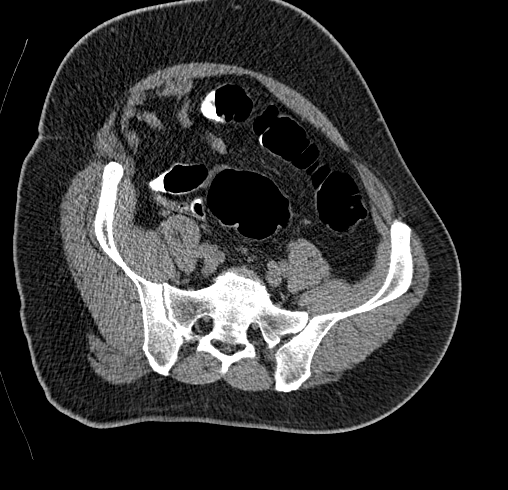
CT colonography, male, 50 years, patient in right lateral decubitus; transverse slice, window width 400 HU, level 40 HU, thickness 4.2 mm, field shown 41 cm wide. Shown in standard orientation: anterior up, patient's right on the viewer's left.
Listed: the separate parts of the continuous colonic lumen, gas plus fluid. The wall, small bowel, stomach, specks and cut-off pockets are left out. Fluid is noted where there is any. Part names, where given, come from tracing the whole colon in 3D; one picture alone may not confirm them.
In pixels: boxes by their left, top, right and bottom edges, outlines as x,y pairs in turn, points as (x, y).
Height: about 6 cm below the iliac crests. The open lumen of the colon shows in 7 places.
| Part | Side | Place | Width | Content |
| --- | --- | --- | --- | --- |
| sigmoid colon | on the patient's right | (l=203, t=104, r=218, b=118) | 0.8 cm | filled with fluid, contrast-tagged, about 960 HU |
| sigmoid colon | near the midline | (l=209, t=171, r=287, b=238) | 4.1 cm | gas |
| sigmoid colon | near the midline | (l=216, t=86, r=250, b=119) | 2.1 cm | gas |
| sigmoid colon | on the patient's left | outline (270,108,275,109,274,120,287,118,304,132,304,137,295,144,298,146,305,141,307,144,291,159,264,145,263,136,270,131,272,127,270,123,261,132,255,130,256,119) | 2.4 cm | gas |
| sigmoid colon | on the patient's left | outline (312,146,314,147,316,152,314,159,308,165,303,167,296,165,295,161) | 1.0 cm | gas |
| sigmoid colon | on the patient's left | (l=316, t=171, r=325, b=182) | 0.5 cm | gas |
| sigmoid colon | on the patient's left | outline (331,175,348,179,355,189,342,199,346,201,356,196,346,207,349,210,355,210,360,204,365,211,363,217,360,216,352,222,345,221,345,228,340,230,331,226,329,217,325,220,321,217,319,208,319,193,323,184) | 2.0 cm | gas |
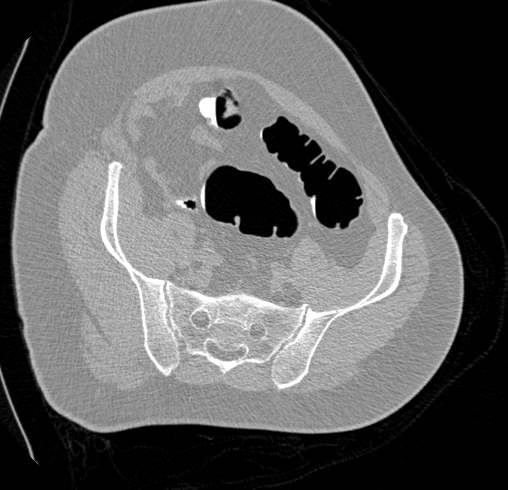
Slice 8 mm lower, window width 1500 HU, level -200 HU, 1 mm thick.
The open lumen of the colon shows in 4 places.
| Part | Side | Place | Width | Content |
| --- | --- | --- | --- | --- |
| sigmoid colon | on the patient's right | outline (205,98,214,98,214,118,216,125,212,122,210,116,205,116,201,112,199,105,200,102) | 1.2 cm | filled with fluid, tagged (1000 HU) |
| sigmoid colon | across the midline | (l=201, t=166, r=297, b=236) | 3.9 cm | under 5% fluid, tagged (810 HU), up to 4 mm deep, fluid at (l=201, t=189, r=205, b=204) |
| sigmoid colon | near the midline | outline (218,97,223,97,225,99,225,109,221,117,223,119,226,119,233,115,239,116,240,119,236,125,230,128,224,128,218,124,216,115,216,101) | 0.9 cm | gas |
| sigmoid colon | on the patient's left | outline (279,117,294,125,299,136,308,137,305,146,313,140,320,148,310,165,323,155,322,164,328,160,335,165,328,180,339,168,350,172,356,180,361,193,354,198,362,201,357,215,347,226,342,228,336,222,328,227,320,222,316,215,316,195,306,193,301,172,281,161,277,151,268,150,263,131) | 3.2 cm | gas, with bright residue at its wall |
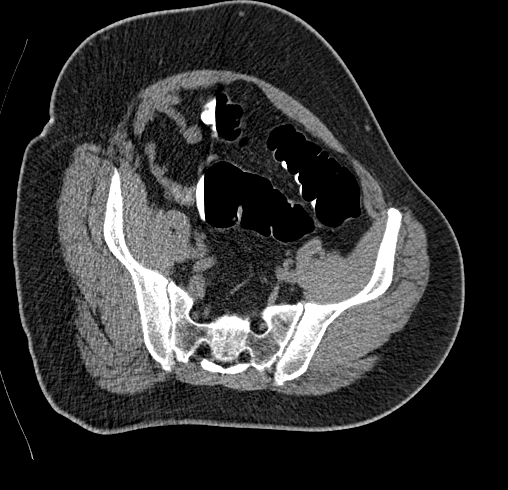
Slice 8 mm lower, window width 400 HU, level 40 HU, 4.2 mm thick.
The open lumen of the colon shows in 4 places.
| Part | Side | Place | Width | Content |
| --- | --- | --- | --- | --- |
| sigmoid colon | across the midline | outline (218,163,228,163,243,173,266,180,291,209,300,207,311,227,296,238,282,240,274,235,274,227,269,224,266,235,243,224,244,205,240,200,229,220,231,224,220,226,208,221,205,209,203,217,200,211,197,189,202,178,202,188,205,187,206,173) | 3.4 cm | fluid fills about 5%, contrast-tagged, about 850 HU, up to 6 mm deep, fluid at (l=197, t=181, r=204, b=214) |
| sigmoid colon | on the patient's right | (l=202, t=102, r=214, b=123) | 0.8 cm | fluid-filled, almost no gas, contrast-tagged, about 920 HU |
| sigmoid colon | near the midline | outline (220,95,225,96,222,102,227,107,238,106,241,110,240,113,236,115,232,120,232,122,235,124,227,132,223,133,217,129,216,123,216,106,218,97) | 1.4 cm | gas |
| sigmoid colon | on the patient's left | outline (286,125,319,148,316,158,325,152,327,161,332,159,338,164,335,175,342,168,351,175,358,189,357,215,351,214,334,225,319,218,316,209,319,197,309,200,303,196,296,173,289,170,285,159,275,155,279,146,271,148,268,145,271,135) | 3.2 cm | a little fluid, contrast-tagged, about 300 HU, up to 6 mm deep, fluid at (l=296, t=178, r=302, b=188) |